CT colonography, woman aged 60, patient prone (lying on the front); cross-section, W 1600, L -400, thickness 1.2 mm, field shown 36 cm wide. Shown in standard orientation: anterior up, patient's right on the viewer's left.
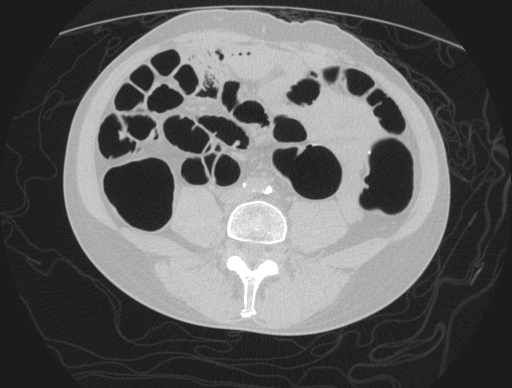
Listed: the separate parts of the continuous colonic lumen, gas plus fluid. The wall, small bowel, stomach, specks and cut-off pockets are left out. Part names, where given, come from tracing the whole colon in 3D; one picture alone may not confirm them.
In pixels: boxes by their left, top, right and bottom edges, outlines as x,y pairs in turn, points as (x, y).
The slice lies about 1 cm above the iliac crests. The open lumen of the colon shows in 3 places.
1. Colon, on the patient's right: (l=104, t=158, r=173, b=230); 4.3 cm wide; gas only.
2. Colon, on the patient's left: (l=273, t=145, r=340, b=198); 3.4 cm wide; gas-filled, no fluid.
3. Colon, on the patient's left: (l=360, t=139, r=412, b=213); 3.0 cm wide; gas-filled, no fluid.
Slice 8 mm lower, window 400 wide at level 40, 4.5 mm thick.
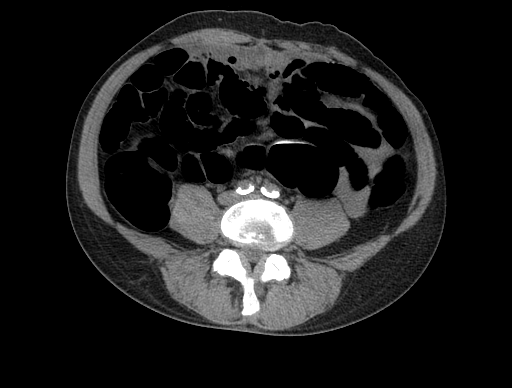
Colon lumen: 4 pieces.
1. Colon, on the patient's right: outline (133,152,159,179,170,184,169,194,156,206,166,209,166,221,153,230,143,228,126,217,107,191,107,184,121,179,127,170,123,165,108,172,108,163,116,157); 3.2 cm wide; gas only.
2. Colon, on the patient's right: outline (154,142,160,144,163,143,171,149,174,157,173,166,168,167,159,162,144,149,144,146); 1.3 cm wide; gas-filled, no fluid.
3. Colon, near the midline: (l=246, t=147, r=263, b=166); 1.2 cm wide; gas-filled, no fluid.
4. Colon, on the patient's left: (l=268, t=145, r=336, b=195); 2.9 cm wide; filled with gas.
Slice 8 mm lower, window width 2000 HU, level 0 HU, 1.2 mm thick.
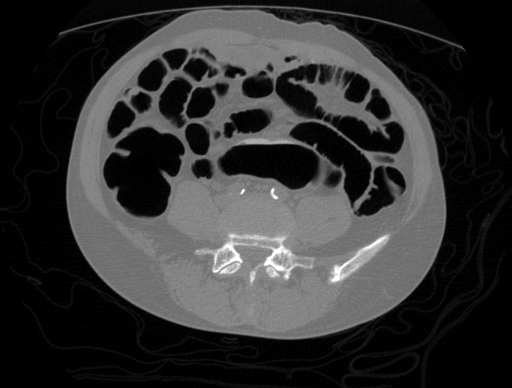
Colon lumen: 2 pieces.
1. Colon, on the patient's right: (l=104, t=128, r=183, b=215); 3.3 cm wide; gas-filled, no fluid.
2. Colon, near the midline: (l=220, t=139, r=317, b=188); 2.9 cm wide; 10% of it is fluid, tagged (300 HU), up to 5 mm deep, fluid at (l=242, t=139, r=291, b=145).